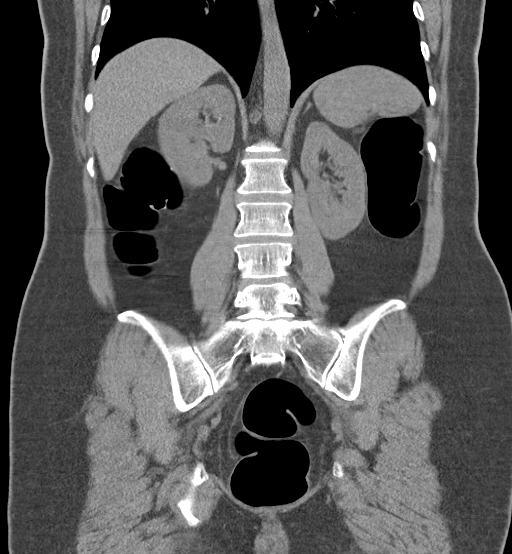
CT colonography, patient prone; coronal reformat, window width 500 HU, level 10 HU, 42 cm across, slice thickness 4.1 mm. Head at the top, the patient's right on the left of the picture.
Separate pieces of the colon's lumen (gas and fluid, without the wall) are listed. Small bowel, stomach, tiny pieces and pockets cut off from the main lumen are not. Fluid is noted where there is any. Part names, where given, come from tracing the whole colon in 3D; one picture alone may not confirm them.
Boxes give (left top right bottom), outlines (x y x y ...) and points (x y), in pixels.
5 separate pieces of colon lumen.
Hepatic flexure running into the ascending colon, on the patient's right, at outline (138 150 159 158 177 186 178 199 174 205 168 205 167 196 158 208 149 203 147 207 154 213 154 219 145 226 118 228 111 222 105 188 111 187 122 194 129 192 122 182 122 178 127 178 124 168): 3.6 cm wide. Ascending colon, on the patient's right, at (116 233 153 261): 2.3 cm wide. Rectum, near the midline, at (232 437 307 504): 4.5 cm wide. Rectosigmoid region, near the midline, at (243 380 313 436): 3.3 cm wide. Descending colon, on the patient's left, at (362 118 420 235): 4.4 cm wide.